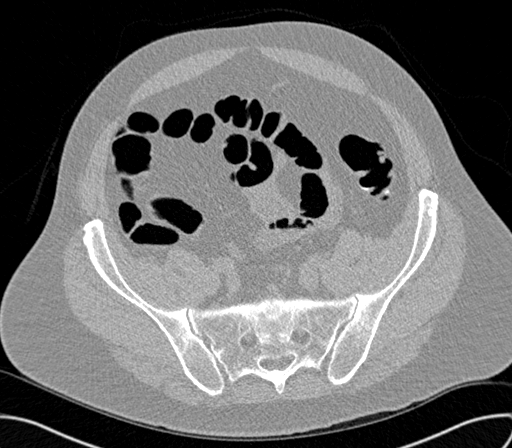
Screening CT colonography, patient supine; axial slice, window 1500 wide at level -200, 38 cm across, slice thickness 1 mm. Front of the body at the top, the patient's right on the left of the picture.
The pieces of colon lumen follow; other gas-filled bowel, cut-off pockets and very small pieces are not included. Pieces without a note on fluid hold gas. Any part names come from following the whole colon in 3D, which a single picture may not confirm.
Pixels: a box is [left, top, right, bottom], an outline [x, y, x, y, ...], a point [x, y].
Level: about 6 cm below the top of the iliac crests. 2 separate pieces of colon lumen.
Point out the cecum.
On the patient's right, [112, 135, 150, 173], 2.5 cm wide.
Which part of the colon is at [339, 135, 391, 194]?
Sigmoid colon near the descending colon, 2.2 cm wide, gas, with bright residue at its wall.
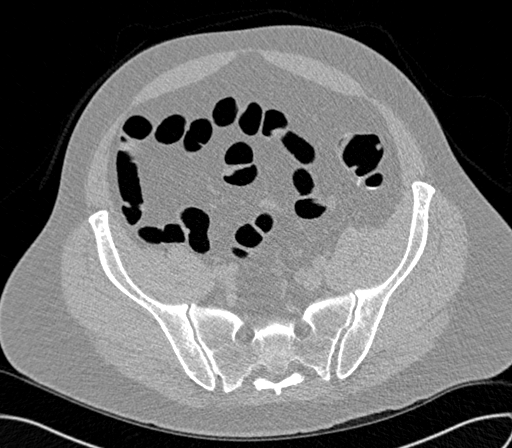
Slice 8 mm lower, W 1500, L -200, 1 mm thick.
4 separate pieces of colon lumen.
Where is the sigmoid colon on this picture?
Near the midline, [235, 224, 261, 246], 1.4 cm wide; near the midline, [255, 215, 271, 231], 1.0 cm wide; on the patient's left, [343, 135, 382, 175], 2.1 cm wide.
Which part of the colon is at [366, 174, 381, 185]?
Sigmoid-descending junction, 0.8 cm wide.
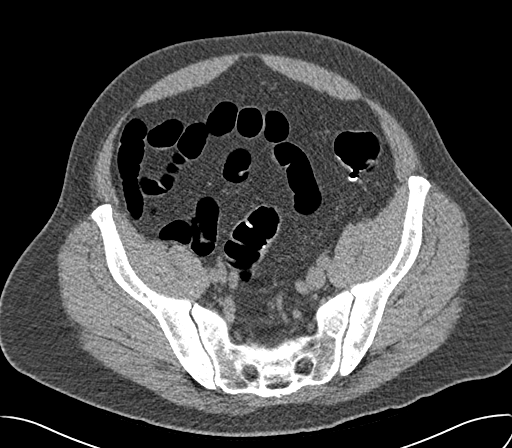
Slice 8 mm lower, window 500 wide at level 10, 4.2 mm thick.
The open lumen of the colon shows in 3 places.
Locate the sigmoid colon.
Near the midline, outline [229, 241, 240, 247, 257, 253, 257, 257, 254, 260, 241, 260, 229, 255, 225, 250, 225, 246], 0.9 cm wide; near the midline, outline [262, 207, 264, 207, 273, 216, 275, 229, 269, 237, 263, 237, 264, 243, 262, 243, 258, 248, 235, 237, 233, 234, 242, 223, 244, 223, 248, 229, 253, 229, 254, 225, 249, 218, 254, 212], 1.6 cm wide, gas, with bright residue at its wall; on the patient's left, outline [348, 132, 353, 134, 371, 133, 372, 136, 369, 140, 374, 148, 377, 147, 376, 155, 375, 156, 373, 151, 367, 156, 360, 164, 362, 167, 357, 170, 354, 176, 351, 176, 351, 174, 355, 167, 352, 164, 345, 162, 335, 149, 337, 138, 343, 133], 2.2 cm wide, gas-filled; some tagged residue lies along the wall.